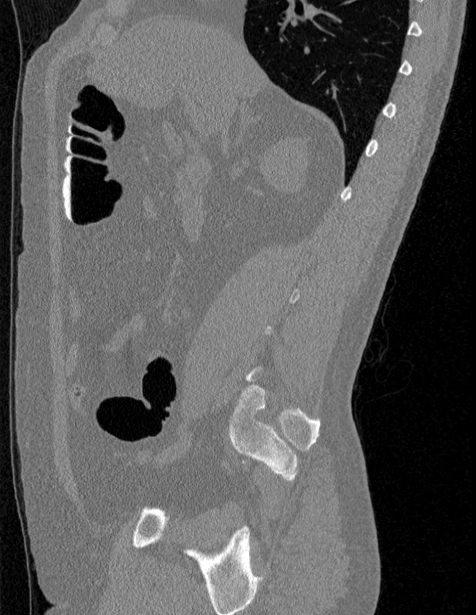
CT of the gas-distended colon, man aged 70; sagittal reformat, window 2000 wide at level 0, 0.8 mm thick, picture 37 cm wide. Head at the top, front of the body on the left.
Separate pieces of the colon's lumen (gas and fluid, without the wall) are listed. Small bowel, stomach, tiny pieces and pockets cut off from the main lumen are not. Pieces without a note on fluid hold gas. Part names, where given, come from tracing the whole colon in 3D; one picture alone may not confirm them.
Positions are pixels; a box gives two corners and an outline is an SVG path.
Position: prone (face down), as the fluid layers on the anterior side.
The plane lies 4 cm right of the midline. 4 separate pieces of colon lumen.
Transverse colon at x1=62 y1=136 x2=121 y2=223: 3.7 cm wide, about 15% fluid, contrast-tagged, about 900 HU, up to 10 mm deep, fluid at x1=62 y1=136 x2=74 y2=219. Transverse colon at x1=68 y1=126 x2=97 y2=140: 0.6 cm wide, a trace of fluid. Transverse colon at outline M88 85L111 99L122 117L123 130L117 138L114 139L112 123L108 124L104 130H99L73 117H69V114L80 107L82 102L78 98L81 96L79 94Z: 2.6 cm wide. Sigmoid colon at outline M158 358L169 363L175 385L173 399L162 409L168 415L160 421V430L154 435L127 440L101 427L97 411L107 399L129 397L140 400L148 410L152 407L143 394V379L148 373L147 366Z: 3.2 cm wide.